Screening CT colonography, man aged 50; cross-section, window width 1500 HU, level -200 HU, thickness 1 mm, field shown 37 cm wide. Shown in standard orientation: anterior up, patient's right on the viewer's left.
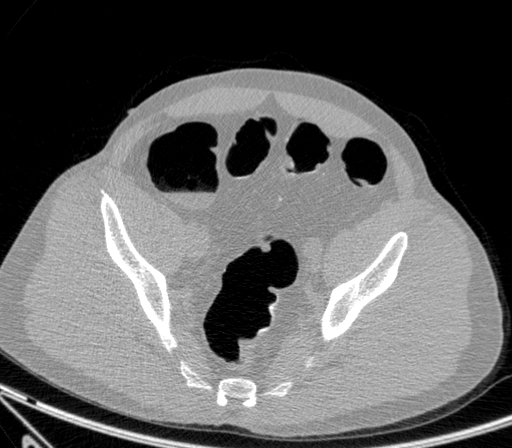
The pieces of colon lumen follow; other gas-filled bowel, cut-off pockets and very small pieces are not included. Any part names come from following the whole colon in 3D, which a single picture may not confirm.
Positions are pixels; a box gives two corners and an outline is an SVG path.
Position: supine (face up), as the fluid layers on the back side.
Height: about 10 cm below the top of the iliac crests. Colon lumen: 5 pieces.
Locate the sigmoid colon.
Sigmoid colon near the rectum, near the midline, outline M278 240L287 243L294 253L297 269L293 280L282 287H266L275 296L266 304L268 325L260 326L251 337L236 339L237 358L230 360L219 355L210 346L204 323L222 289L228 265L250 249L268 253L271 243Z, 3.8 cm wide, gas, with bright residue at its wall; near the midline, outline M263 118L273 120L275 127L273 134L264 128V137L269 146L267 153L251 172L241 175L232 174L228 169L227 159L231 148L237 144V133L250 119L259 122Z, 2.3 cm wide, no fluid; on the patient's left, x1=287 y1=123 x2=328 y2=171, 2.7 cm wide, no fluid; on the patient's left, x1=342 y1=138 x2=385 y2=183, 2.7 cm wide, no fluid.
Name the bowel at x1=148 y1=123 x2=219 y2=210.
Cecum, 4.6 cm wide, fluid fills about 20%, untagged (0 HU), up to 20 mm deep, fluid at x1=156 y1=183 x2=218 y2=210.